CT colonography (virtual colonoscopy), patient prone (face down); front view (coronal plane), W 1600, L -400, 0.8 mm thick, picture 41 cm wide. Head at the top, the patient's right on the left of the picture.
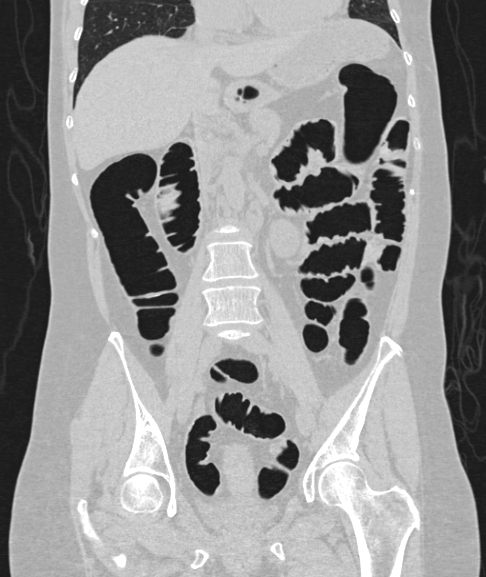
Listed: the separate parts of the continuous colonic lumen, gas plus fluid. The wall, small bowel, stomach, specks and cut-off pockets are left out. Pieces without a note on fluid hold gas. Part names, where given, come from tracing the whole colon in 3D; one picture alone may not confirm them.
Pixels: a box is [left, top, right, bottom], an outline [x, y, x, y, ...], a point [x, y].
7 separate pieces of colon lumen.
1. Loop of colon, on the patient's right: outline [134, 154, 153, 160, 155, 176, 147, 190, 135, 190, 137, 198, 129, 192, 124, 196, 133, 202, 131, 207, 142, 219, 147, 229, 144, 236, 150, 236, 157, 245, 155, 251, 163, 255, 166, 265, 156, 271, 168, 269, 175, 286, 130, 295, 95, 217, 91, 190, 109, 166]; 3.7 cm wide.
2. Loop of colon, on the patient's right: [133, 293, 177, 305]; 1.0 cm wide.
3. Loop of colon, on the patient's right: [137, 308, 174, 339]; 2.5 cm wide.
4. Loop of colon, on the patient's right: [152, 346, 162, 354]; 0.7 cm wide.
5. Loop of colon, near the midline: outline [226, 393, 228, 395, 240, 393, 241, 402, 248, 400, 246, 416, 254, 406, 265, 415, 272, 413, 279, 415, 284, 423, 283, 430, 273, 437, 262, 437, 255, 436, 251, 432, 245, 432, 243, 426, 238, 428, 230, 420, 225, 422, 216, 410, 216, 399, 220, 404]; 2.0 cm wide.
6. Loop of colon, on the patient's left: [339, 64, 396, 162]; 4.2 cm wide.
7. Loop of colon, on the patient's left: [339, 299, 368, 363]; 2.3 cm wide.